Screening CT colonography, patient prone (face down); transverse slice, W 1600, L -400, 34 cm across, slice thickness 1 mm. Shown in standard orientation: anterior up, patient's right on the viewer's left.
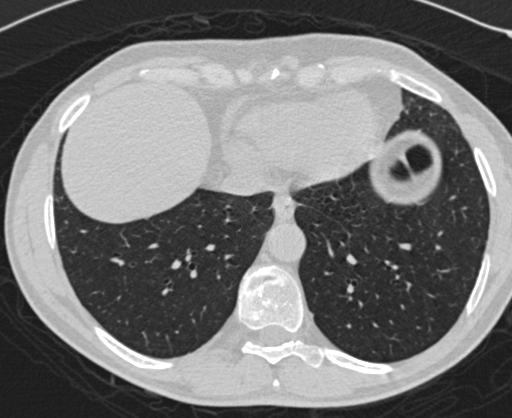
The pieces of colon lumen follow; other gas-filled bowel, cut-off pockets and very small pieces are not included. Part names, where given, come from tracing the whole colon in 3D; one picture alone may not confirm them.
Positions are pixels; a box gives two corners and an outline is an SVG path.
Level: about 23 cm above the top of the iliac crests. 2 separate pieces of colon lumen.
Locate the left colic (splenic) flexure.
On the patient's left, x1=392 y1=163 x2=408 y2=178, 0.7 cm wide, filled with gas; on the patient's left, x1=406 y1=146 x2=430 y2=171, 1.4 cm wide, filled with gas.